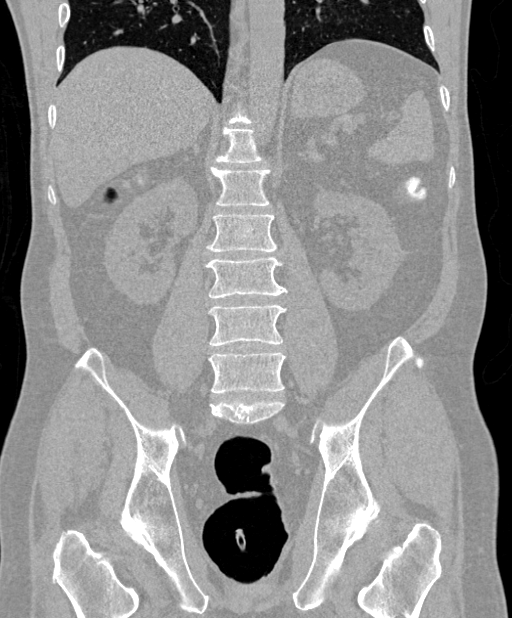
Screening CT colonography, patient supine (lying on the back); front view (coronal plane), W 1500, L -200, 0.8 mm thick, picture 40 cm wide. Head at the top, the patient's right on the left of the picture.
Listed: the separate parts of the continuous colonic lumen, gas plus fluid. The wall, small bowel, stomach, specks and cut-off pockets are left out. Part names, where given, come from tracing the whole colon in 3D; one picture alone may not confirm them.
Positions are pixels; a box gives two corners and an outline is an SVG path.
2 separate pieces of colon lumen.
1. Rectum near the sigmoid colon, near the midline: outline M236 437L257 440L269 449V461L260 473L268 476L270 493L287 535L271 570L251 581H240L224 573L210 557L203 540L205 524L219 507L230 500L263 494L258 490L228 492L217 475L216 454L224 442Z; 6.0 cm wide; filled with gas.
2. Descending colon, on the patient's left: outline M412 177L416 178L417 182L416 185L410 190H421L425 193L424 196L420 199H416L415 197H412L406 193L407 189L405 187V182Z; 0.8 cm wide; fluid-filled, almost no gas, tagged bright, near 490 HU.